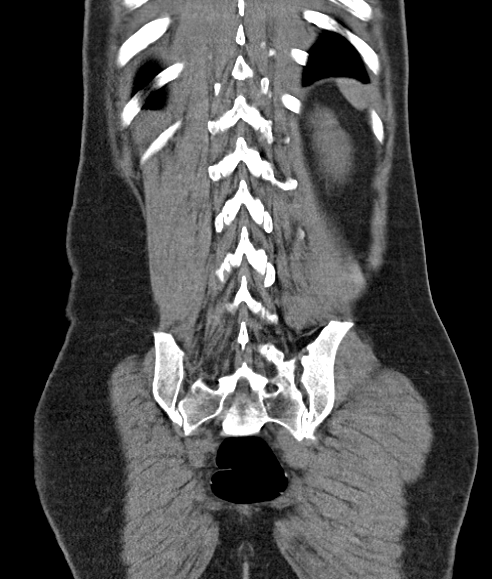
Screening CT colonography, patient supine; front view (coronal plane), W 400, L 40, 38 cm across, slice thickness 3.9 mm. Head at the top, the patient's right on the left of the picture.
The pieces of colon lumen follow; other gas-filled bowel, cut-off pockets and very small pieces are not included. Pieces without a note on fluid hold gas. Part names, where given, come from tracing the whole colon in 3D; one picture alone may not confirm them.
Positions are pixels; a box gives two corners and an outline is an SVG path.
One piece of colon lumen.
Rectum, near the midline, at x1=213 y1=440 x2=284 y2=501: 3.6 cm wide.